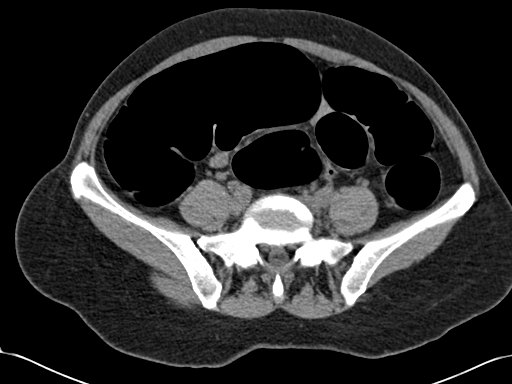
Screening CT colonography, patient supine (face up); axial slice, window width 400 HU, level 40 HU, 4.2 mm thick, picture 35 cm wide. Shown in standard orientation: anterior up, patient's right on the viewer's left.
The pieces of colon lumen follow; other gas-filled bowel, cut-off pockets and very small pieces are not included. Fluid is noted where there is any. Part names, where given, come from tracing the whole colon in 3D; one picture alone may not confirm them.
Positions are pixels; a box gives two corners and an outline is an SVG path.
The slice lies about 3 cm below the iliac crests. Colon lumen: 5 pieces.
1. Ascending colon, on the patient's right: outline M258 43L292 48L312 66L318 101L310 115L298 121L257 126L243 133L228 149L217 144L218 123L213 121L210 144L200 157H192L174 144L168 145L170 152L190 166L191 178L176 195L163 202L144 201L139 196L147 194V190L122 185L107 161L108 144L112 141L131 148L137 143L109 136L108 132L122 109L131 108L128 102L136 90L176 65Z; 5.7 cm wide.
2. Sigmoid colon, near the midline: x1=233 y1=132 x2=318 y2=187; 3.5 cm wide.
3. Sigmoid colon, on the patient's left: x1=317 y1=114 x2=366 y2=167; 2.9 cm wide.
4. Transverse colon, on the patient's left: outline M339 68H354L389 80L405 96L399 107L413 103L428 122L431 139L427 146L390 163L380 161L371 125L354 112L334 107L326 95L325 79Z; 3.2 cm wide.
5. Junction of the sigmoid and descending colon, on the patient's left: x1=387 y1=158 x2=438 y2=207; 3.1 cm wide.